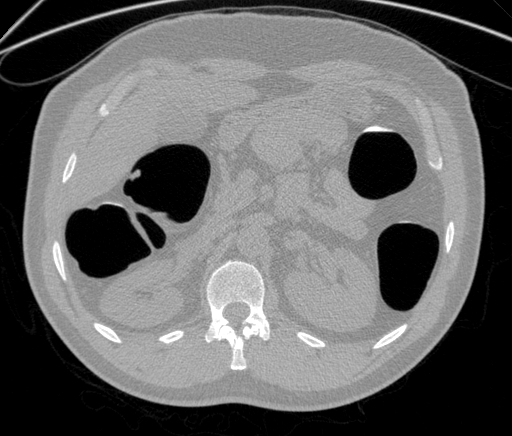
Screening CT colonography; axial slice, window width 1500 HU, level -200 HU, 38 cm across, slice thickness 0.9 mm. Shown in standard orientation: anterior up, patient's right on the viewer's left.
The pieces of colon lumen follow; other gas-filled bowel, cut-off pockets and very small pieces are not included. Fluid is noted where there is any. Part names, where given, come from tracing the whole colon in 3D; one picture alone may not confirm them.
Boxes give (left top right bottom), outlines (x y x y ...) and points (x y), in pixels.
Patient prone (lying on the front): fluid settles along the front wall.
The slice lies about 12 cm above the top of the iliac crests. The open lumen of the colon shows in 5 places.
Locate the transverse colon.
On the patient's right, (124 145 209 221), 4.8 cm wide; on the patient's left, (349 126 415 198), 4.7 cm wide, about 5% fluid, contrast-tagged, about 530 HU, up to 6 mm deep, fluid at (364 126 391 133).
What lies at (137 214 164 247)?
Right colic (hepatic) flexure running into the ascending colon, 1.0 cm wide.
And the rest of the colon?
Ascending colon near the right colic (hepatic) flexure, on the patient's right, (66 205 149 277), 4.8 cm wide.
Descending colon, on the patient's left, (378 224 438 309), 4.3 cm wide.